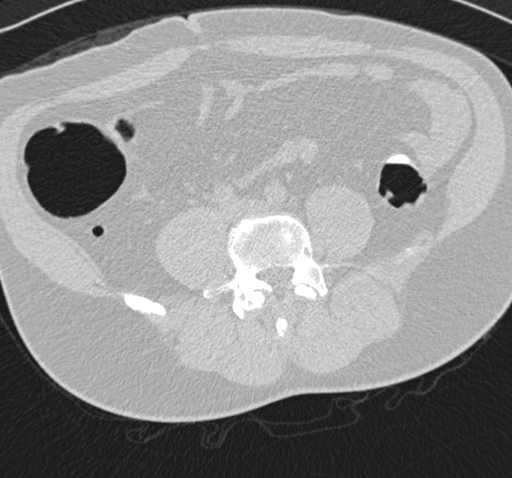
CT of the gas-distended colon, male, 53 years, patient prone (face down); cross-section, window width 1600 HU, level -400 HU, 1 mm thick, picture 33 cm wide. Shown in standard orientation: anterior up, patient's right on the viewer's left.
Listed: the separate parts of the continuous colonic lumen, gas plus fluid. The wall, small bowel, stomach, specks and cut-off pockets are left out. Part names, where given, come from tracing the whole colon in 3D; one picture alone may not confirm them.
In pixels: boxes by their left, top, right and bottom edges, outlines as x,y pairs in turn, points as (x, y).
Height: at the top of the iliac crests. Colon lumen: 3 pieces.
1. Cecum-ascending junction, on the patient's right: (l=25, t=123, r=125, b=216); 5.3 cm wide; filled with gas.
2. Cecum, on the patient's right: (l=117, t=120, r=132, b=136); 0.5 cm wide; gas-filled, no fluid.
3. Descending colon near the sigmoid colon, on the patient's left: outline (395,155,402,155,411,163,410,167,421,179,420,183,425,186,425,189,418,194,414,201,404,201,399,206,395,206,390,202,389,200,395,196,391,190,387,188,383,195,379,191,382,171,387,164,386,161); 2.1 cm wide; fluid fills about 10%, tagged (570 HU), up to 8 mm deep, fluid at (l=386, t=155, r=411, b=166).